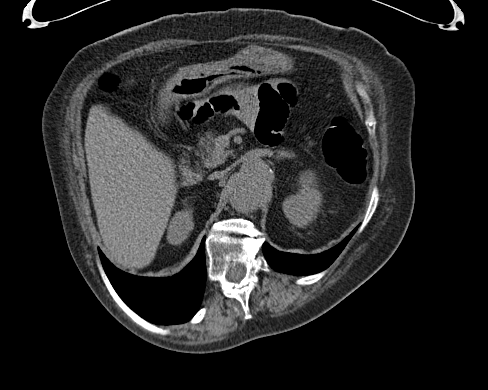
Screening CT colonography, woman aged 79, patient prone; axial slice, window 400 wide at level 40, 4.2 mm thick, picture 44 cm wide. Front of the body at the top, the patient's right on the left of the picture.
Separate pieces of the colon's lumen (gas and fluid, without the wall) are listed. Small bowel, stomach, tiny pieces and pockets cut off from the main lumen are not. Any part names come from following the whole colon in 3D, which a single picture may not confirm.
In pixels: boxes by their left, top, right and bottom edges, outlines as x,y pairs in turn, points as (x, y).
Height: about 11 cm above the top of the iliac crests. One piece of colon lumen.
1. Splenic flexure, on the patient's left: (l=323, t=127, r=364, b=181); 3.1 cm wide; filled with gas.